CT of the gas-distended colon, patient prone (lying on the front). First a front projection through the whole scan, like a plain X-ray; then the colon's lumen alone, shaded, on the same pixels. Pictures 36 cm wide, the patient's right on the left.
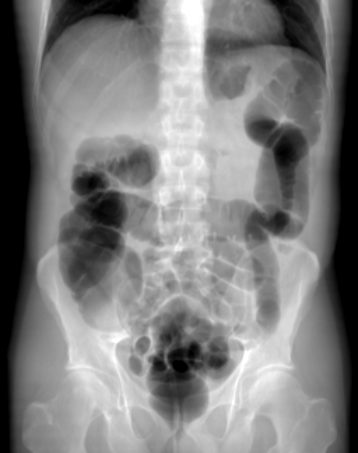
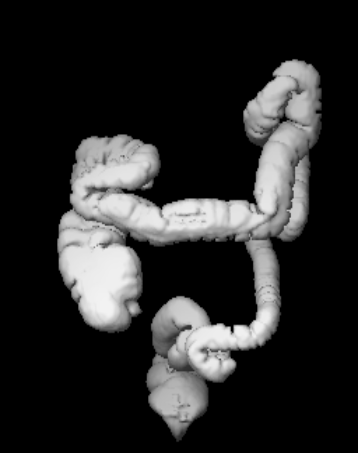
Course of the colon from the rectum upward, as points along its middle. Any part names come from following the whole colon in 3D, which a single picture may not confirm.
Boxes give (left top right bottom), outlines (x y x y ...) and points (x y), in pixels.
Rectum: (180 431) -> (191 404) -> (174 383) -> (174 367).
Upper rectum or lowest sigmoid colon: (174 367) -> (174 347) -> (168 338).
Sigmoid colon: (168 338) -> (180 310) -> (200 333) -> (178 358) -> (193 358) -> (219 353) -> (218 362) -> (220 369) -> (196 346) -> (230 340) -> (264 326) -> (268 305).
Junction of the sigmoid and descending colon: (268 305) -> (266 279) -> (260 247) -> (254 233).
Descending colon: (254 233) -> (277 222) -> (293 224) -> (297 192) -> (293 161) -> (279 140) -> (262 131) -> (263 114) -> (278 90).
Splenic flexure: (278 90) -> (306 78) -> (305 116).
Transverse colon: (305 116) -> (287 142) -> (273 170) -> (276 207) -> (248 222) -> (208 220) -> (170 226) -> (138 218) -> (101 206) -> (99 178) -> (135 170) -> (135 162).
Right colic (hepatic) flexure: (135 162) -> (101 153) -> (86 174).
Ascending colon: (86 174) -> (104 196) -> (102 225).
Cecum-ascending junction: (102 225) -> (93 253).
Cecum: (93 253) -> (99 282) -> (107 288).
Centerline length 180 cm. It holds 1,590 mL of gas and 100 mL of fluid. Most fluid lies in the transverse colon (50 mL). Widest in the cecum, 4.3 cm. The splenic flexure is 16 cm and the hepatic flexure 8 cm above the iliac crests.